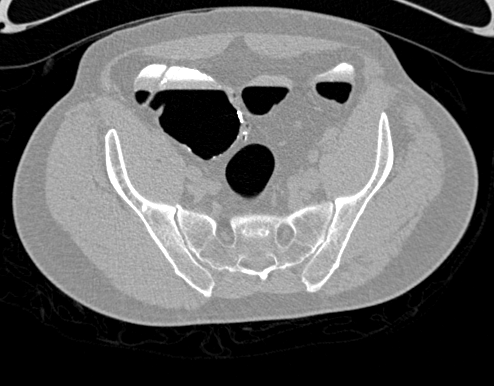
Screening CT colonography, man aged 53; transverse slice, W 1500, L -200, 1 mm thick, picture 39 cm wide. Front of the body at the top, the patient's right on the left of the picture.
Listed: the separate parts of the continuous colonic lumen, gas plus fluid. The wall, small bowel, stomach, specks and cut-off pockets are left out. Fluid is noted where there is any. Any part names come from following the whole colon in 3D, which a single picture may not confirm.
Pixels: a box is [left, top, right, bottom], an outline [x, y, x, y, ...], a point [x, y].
The fluid lies against the front wall of the bowel, so the patient is prone.
The slice lies about 8 cm below the iliac crests. Colon lumen: 4 pieces.
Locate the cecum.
On the patient's right, outline [157, 62, 194, 69, 222, 85, 219, 90, 236, 110, 239, 122, 237, 134, 226, 149, 205, 159, 166, 132, 159, 119, 165, 104, 155, 109, 150, 105, 164, 89, 145, 90, 145, 99, 137, 100, 134, 84, 138, 74, 145, 66], 5.2 cm wide, fluid fills about 30%, contrast-tagged, about 590 HU, up to 23 mm deep, fluid at [134, 62, 223, 91].
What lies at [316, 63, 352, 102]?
Sigmoid colon, 2.3 cm wide, 50% of it is fluid, tagged (310 HU), up to 16 mm deep, fluid at [316, 63, 352, 82].
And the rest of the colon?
Upper rectum or lowest sigmoid colon, near the midline, [226, 144, 273, 196], 3.3 cm wide.
Sigmoid colon, near the midline, [242, 75, 287, 114], 2.4 cm wide, fluid fills about 30%, not tagged, about 100 HU, up to 10 mm deep, fluid at [251, 75, 287, 87].
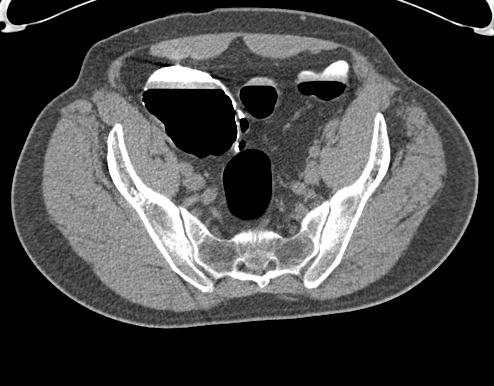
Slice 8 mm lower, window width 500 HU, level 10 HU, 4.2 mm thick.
4 separate pieces of colon lumen.
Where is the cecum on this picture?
On the patient's right, [144, 66, 236, 155], 5.3 cm wide, 25% of it is fluid, contrast-tagged, about 660 HU, up to 20 mm deep, fluid at [146, 66, 224, 90].
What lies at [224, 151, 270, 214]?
Upper rectum or lowest sigmoid colon, 3.6 cm wide.
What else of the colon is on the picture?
Sigmoid colon, near the midline, [241, 78, 276, 116], 2.4 cm wide, about 20% fluid, about 110 HU, up to 7 mm deep, fluid at [249, 78, 272, 86].
Sigmoid colon, on the patient's left, [300, 61, 344, 99], 2.2 cm wide, 55% of it is fluid, tagged (240 HU), up to 17 mm deep, fluid at [300, 61, 344, 82].
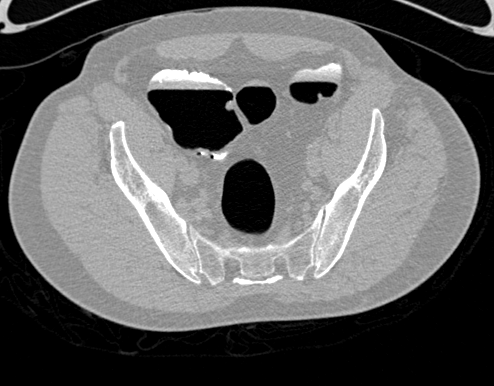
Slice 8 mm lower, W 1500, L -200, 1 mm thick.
Colon lumen: 4 pieces.
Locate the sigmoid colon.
Near the midline, [236, 80, 275, 123], 2.7 cm wide, about 5% fluid, up to 5 mm deep, fluid at [250, 80, 266, 86]; on the patient's left, [290, 63, 337, 102], 2.3 cm wide, fluid fills about 50%, contrast-tagged, about 280 HU, up to 16 mm deep, fluid at [292, 63, 337, 82].
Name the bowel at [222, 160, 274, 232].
Rectum near the sigmoid colon, 4.0 cm wide.
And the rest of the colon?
Cecum, on the patient's right, [148, 69, 241, 149], 4.9 cm wide, fluid fills about 25%, tagged bright, near 640 HU, up to 18 mm deep, fluid at [150, 69, 229, 91].